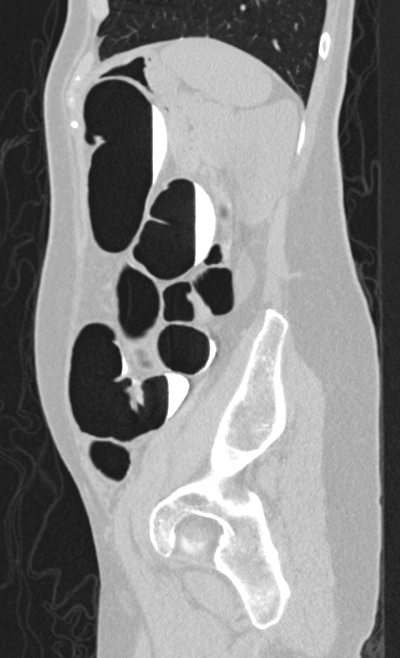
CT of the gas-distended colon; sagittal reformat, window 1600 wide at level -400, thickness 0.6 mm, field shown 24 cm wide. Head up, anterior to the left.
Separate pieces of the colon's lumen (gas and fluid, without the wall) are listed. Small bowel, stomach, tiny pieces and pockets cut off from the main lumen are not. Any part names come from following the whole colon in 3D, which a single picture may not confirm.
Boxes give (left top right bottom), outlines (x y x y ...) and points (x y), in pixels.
Position: supine (lying on the back), as the fluid layers on the posterior side.
The plane lies 7 cm left of the midline. 6 separate pieces of colon lumen.
1. Colonic loop: outline (96 323 112 331 111 342 118 348 122 362 119 375 112 381 128 378 130 384 123 390 136 414 139 405 145 406 143 385 149 378 168 372 186 381 184 396 158 427 125 440 81 430 69 390 73 348 83 328); 3.4 cm wide; fluid fills about 10%, tagged (1600 HU), up to 16 mm deep, fluid at (161 372 187 415).
2. Colonic loop: (84 80 166 251); 3.9 cm wide; 10% of it is fluid, contrast-tagged, about 1120 HU, up to 10 mm deep, fluid at (150 104 166 179).
3. Colonic loop: (90 441 129 480); 1.8 cm wide; no fluid.
4. Colonic loop: (117 267 158 337); 2.4 cm wide; gas only.
5. Colonic loop: (134 180 214 279); 3.2 cm wide; fluid fills about 25%, tagged bright, near 1600 HU, up to 14 mm deep, fluid at (192 183 214 264).
6. Colonic loop: (158 324 215 373); 2.8 cm wide; about 5% fluid, contrast-tagged, about 830 HU, up to 7 mm deep, fluid at (205 340 215 364).